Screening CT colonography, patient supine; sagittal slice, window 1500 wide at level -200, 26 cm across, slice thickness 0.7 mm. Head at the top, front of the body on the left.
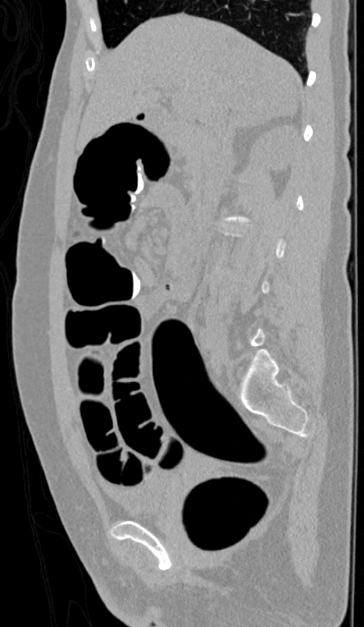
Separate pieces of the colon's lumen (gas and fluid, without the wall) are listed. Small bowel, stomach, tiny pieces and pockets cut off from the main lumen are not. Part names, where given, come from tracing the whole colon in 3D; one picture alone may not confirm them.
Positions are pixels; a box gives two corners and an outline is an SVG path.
The plane lies 4 cm right of the midline. Colon lumen: 4 pieces.
Transverse colon at x1=66 y1=239 x2=132 y2=305: 3.8 cm wide, gas-filled; some tagged residue lies along the wall. Transverse colon running into the right colic (hepatic) flexure at outline M127 122L158 139L168 155V165L157 179L149 178L143 168H136V187L134 191L126 190L130 206L127 218L107 228H97L91 225L95 218L83 213L88 206L80 201L74 188L78 159L92 139Z: 4.1 cm wide, gas-filled; some tagged residue lies along the wall. Sigmoid colon near the rectum at outline M169 320L181 322L191 333L208 380L261 444V458L240 462L203 453L186 442L167 419L154 380L153 338L159 325Z: 4.0 cm wide, gas only. Rectum at x1=183 y1=477 x2=267 y2=549: 4.8 cm wide, filled with gas.